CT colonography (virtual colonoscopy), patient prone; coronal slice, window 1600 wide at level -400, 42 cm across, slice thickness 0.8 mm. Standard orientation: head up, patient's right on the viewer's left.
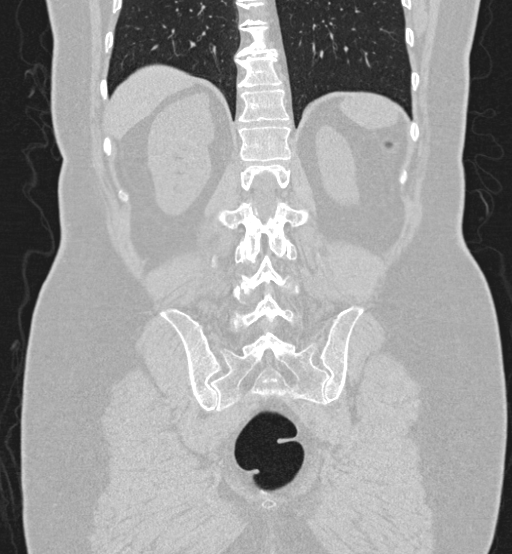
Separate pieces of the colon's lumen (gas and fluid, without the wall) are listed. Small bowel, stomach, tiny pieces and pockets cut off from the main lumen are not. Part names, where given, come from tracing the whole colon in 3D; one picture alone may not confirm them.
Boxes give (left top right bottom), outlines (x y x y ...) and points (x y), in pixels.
The open lumen of the colon shows in one place.
1. Rectum, near the midline: (235 413 303 489); 3.3 cm wide; gas-filled, no fluid.